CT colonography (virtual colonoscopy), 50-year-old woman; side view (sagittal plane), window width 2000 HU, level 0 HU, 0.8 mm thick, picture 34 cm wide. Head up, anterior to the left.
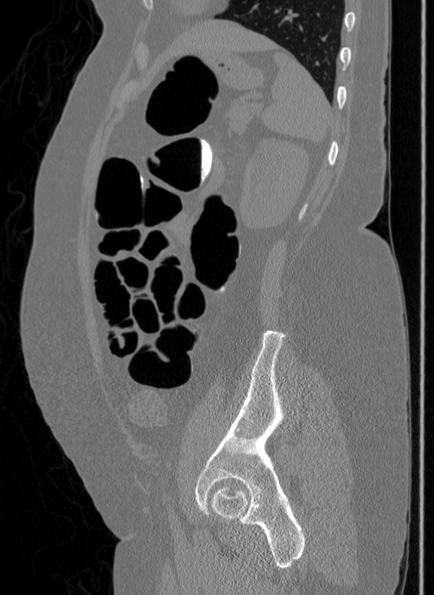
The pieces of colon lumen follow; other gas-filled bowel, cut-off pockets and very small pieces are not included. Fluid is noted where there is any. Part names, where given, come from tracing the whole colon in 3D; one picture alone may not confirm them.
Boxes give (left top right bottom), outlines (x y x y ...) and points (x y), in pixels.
Position: supine (lying on the back), as the fluid layers on the posterior side.
The plane lies 7 cm left of the midline. The open lumen of the colon shows in 5 places.
Transverse colon at outline (112 158 126 160 135 167 143 208 147 189 151 187 150 180 178 197 181 208 169 219 152 225 146 225 142 218 130 226 102 226 95 205 96 193 103 164): 3.5 cm wide, gas-filled; some tagged residue lies along the wall. Junction of the sigmoid and descending colon at outline (179 326 194 336 191 347 185 351 190 367 188 378 183 383 171 387 158 387 135 380 129 371 134 355 146 346 146 351 154 352 162 362 169 363 170 358 156 343 163 330): 2.5 cm wide. Left colic (splenic) flexure running into the transverse colon at (146 56 217 135): 4.3 cm wide. Transverse colon at (148 138 212 191): 3.7 cm wide, fluid fills about 20%, contrast-tagged, about 1470 HU, up to 12 mm deep, fluid at (197 138 212 182). Descending colon at (191 196 237 289): 3.3 cm wide, gas-filled; some tagged residue lies along the wall.